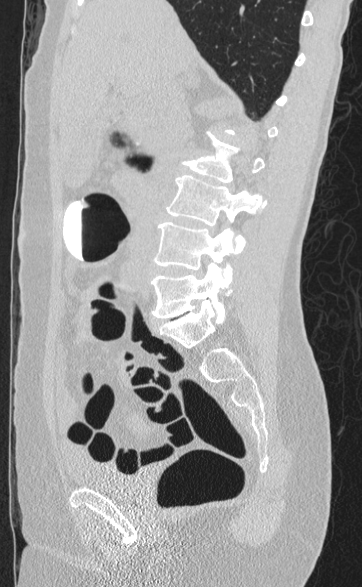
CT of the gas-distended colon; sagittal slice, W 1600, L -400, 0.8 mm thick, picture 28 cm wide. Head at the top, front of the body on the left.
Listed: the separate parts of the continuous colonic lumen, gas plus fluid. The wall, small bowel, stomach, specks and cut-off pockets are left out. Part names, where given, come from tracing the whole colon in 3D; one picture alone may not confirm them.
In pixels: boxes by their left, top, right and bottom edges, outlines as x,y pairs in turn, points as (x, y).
The fluid lies against the anterior wall of the bowel, so the patient is prone (face down).
The plane lies 3 cm right of the midline. Colon lumen: 6 pieces.
1. Transverse colon: (l=63, t=194, r=129, b=260); 4.7 cm wide; about 30% fluid, tagged bright, near 770 HU, up to 20 mm deep, fluid at (l=63, t=198, r=87, b=260).
2. Cecum: (l=92, t=300, r=124, b=339); 2.4 cm wide; gas only.
3. Cecum near the ascending colon: (l=100, t=284, r=114, b=298); 0.9 cm wide; filled with gas.
4. Transverse colon running into the hepatic flexure: (l=128, t=156, r=151, b=170); 0.9 cm wide; gas-filled, no fluid.
5. Rectum: (l=157, t=450, r=243, b=506); 4.1 cm wide; gas only.
6. Rectosigmoid region: outline (187,380,198,385,222,410,241,438,243,456,237,457,219,449,204,441,196,432,186,414,183,389,180,384); 2.6 cm wide; gas-filled, no fluid.